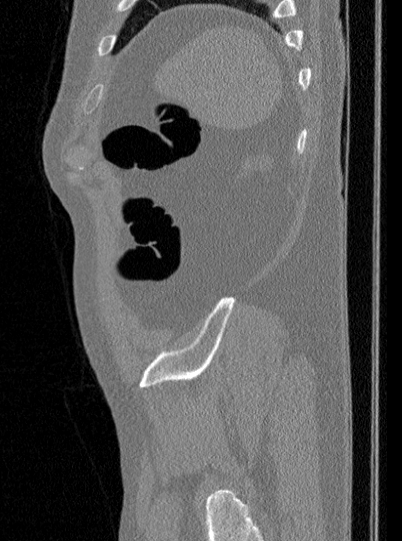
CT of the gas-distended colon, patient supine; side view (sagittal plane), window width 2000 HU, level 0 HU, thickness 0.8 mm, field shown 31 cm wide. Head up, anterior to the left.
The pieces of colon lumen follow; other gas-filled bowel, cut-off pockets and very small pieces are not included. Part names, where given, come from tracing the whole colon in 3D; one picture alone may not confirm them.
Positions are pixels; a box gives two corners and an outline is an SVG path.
The plane lies 12 cm left of the midline. The open lumen of the colon shows in 2 places.
1. Descending colon: outline M162 105L179 107L196 121L200 128L199 141L192 153L152 169L140 168L135 161L128 168L121 167L105 157L103 140L113 131L126 126L144 128L172 149L173 141L160 127L174 118L160 120L167 111L165 107L158 114V107Z; 2.9 cm wide; filled with gas.
2. Descending colon: x1=118 y1=199 x2=179 y2=280; 2.6 cm wide; filled with gas.